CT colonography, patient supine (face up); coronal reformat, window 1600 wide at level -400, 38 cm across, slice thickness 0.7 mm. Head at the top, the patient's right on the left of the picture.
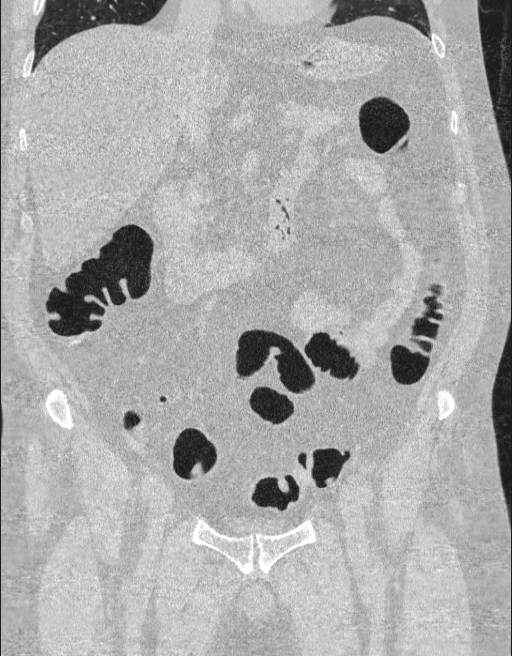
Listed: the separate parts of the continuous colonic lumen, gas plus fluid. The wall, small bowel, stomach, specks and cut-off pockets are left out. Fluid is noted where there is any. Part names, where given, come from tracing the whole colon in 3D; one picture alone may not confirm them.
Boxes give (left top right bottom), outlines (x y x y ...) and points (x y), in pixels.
Colon lumen: 7 pieces.
1. Colon, on the patient's right: outline (129 225 148 234 152 244 146 290 133 298 128 279 125 275 120 277 116 283 125 299 115 304 108 288 102 285 100 290 106 304 92 293 84 294 82 299 103 309 102 314 91 311 88 316 89 321 98 321 97 328 66 335 54 332 49 322 62 317 47 307 53 289 68 293 67 278 82 271 85 261 99 259 101 248 113 241 113 234); 3.1 cm wide.
2. Colon, on the patient's right: (174 429 215 477); 2.2 cm wide.
3. Colon, near the midline: outline (289 475 297 486 297 498 294 500 291 499 284 508 278 508 277 505 259 505 254 499 252 499 260 480 265 478 276 479 276 485 279 490 287 494 290 491 290 488 286 476); 1.8 cm wide.
4. Colon, on the patient's left: outline (330 448 335 449 341 456 345 456 345 452 347 452 349 456 341 463 339 471 335 477 332 474 331 476 328 476 323 480 325 486 318 486 316 479 313 476 315 462 314 453 319 449 320 451 321 449); 2.0 cm wide.
5. Colon, on the patient's left: (359 97 408 152); 3.3 cm wide.
6. Colon, on the patient's left: (391 346 428 383); 2.2 cm wide.
7. Colon, on the patient's left: outline (429 298 435 298 433 299 433 301 436 307 432 310 436 315 438 314 441 317 435 318 428 316 426 319 430 323 437 324 437 328 434 333 435 335 428 336 424 334 416 334 413 329 413 327 416 324 416 321 419 321 422 318 426 318 426 314 428 311 427 313 430 313 429 304 432 301 429 300 427 303 425 302 425 300 428 300); 1.2 cm wide.